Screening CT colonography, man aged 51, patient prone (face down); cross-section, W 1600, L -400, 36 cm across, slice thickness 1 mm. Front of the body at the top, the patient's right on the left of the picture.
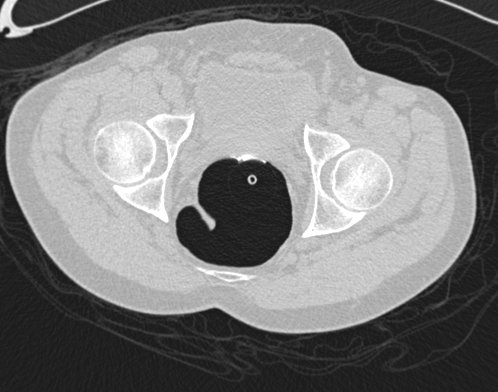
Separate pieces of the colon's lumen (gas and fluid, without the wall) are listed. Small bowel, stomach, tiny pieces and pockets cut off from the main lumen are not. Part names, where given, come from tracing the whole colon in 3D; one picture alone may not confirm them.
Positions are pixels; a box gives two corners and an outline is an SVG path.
The slice lies about 15 cm below the top of the iliac crests. The open lumen of the colon shows in one place.
Rectum, near the midline, at x1=176 y1=155 x2=291 y2=266: 5.7 cm wide, a little fluid, tagged (510 HU), up to 5 mm deep, fluid at x1=236 y1=155 x2=257 y2=161.
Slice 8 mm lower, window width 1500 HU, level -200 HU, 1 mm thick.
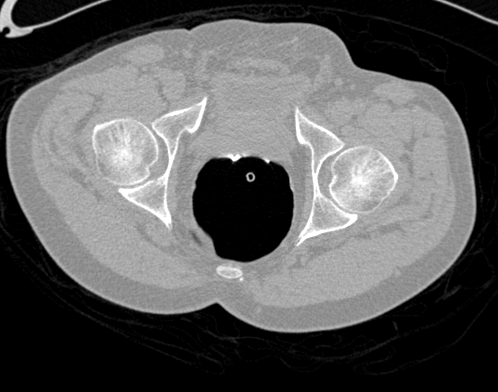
Colon lumen: one piece.
Rectum, near the midline, at x1=193 y1=154 x2=292 y2=261: 6.8 cm wide, under 5% fluid, tagged bright, near 610 HU, up to 7 mm deep, fluid at x1=220 y1=154 x2=241 y2=162.
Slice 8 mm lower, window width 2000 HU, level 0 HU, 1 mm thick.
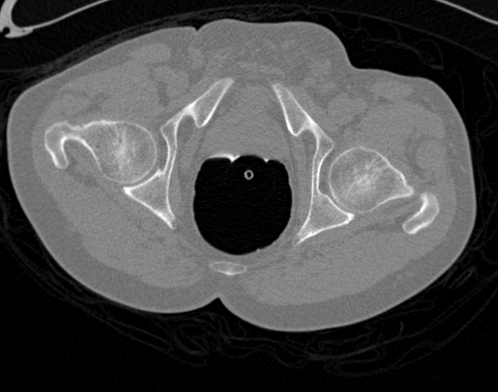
One piece of colon lumen.
Rectum, near the midline, at x1=194 y1=153 x2=291 y2=254: 6.8 cm wide, a little fluid, tagged (460 HU), up to 7 mm deep, fluid at x1=209 y1=153 x2=239 y2=162.